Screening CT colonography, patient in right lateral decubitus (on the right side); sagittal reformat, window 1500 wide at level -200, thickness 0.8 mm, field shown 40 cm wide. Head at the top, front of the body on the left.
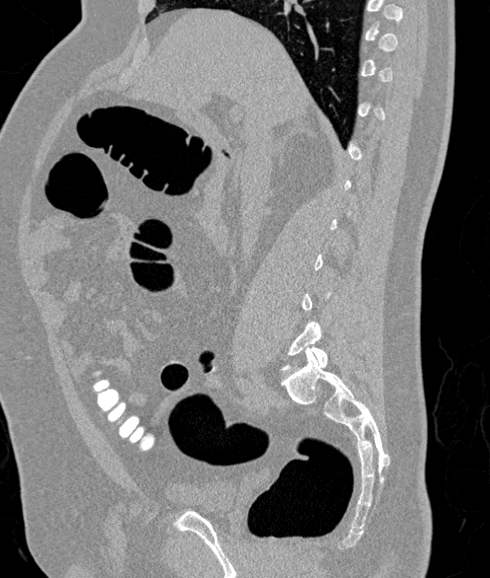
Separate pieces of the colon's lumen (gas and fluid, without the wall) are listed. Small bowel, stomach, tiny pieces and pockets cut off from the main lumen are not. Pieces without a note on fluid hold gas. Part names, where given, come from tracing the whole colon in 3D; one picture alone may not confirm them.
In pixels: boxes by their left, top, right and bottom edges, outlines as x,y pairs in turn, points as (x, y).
The plane lies 3 cm right of the midline. 12 separate pieces of colon lumen.
1. Transverse colon: (l=45, t=153, r=107, b=217); 4.4 cm wide.
2. Transverse colon near the right colic (hepatic) flexure: outline (113,107,143,110,185,131,187,146,193,136,201,139,202,152,206,146,209,148,209,164,187,191,166,193,167,182,160,190,149,187,143,181,148,171,143,169,137,178,129,170,133,166,131,161,127,166,121,163,124,153,117,160,111,157,112,144,105,152,103,147,90,146,80,137,77,123,82,116,90,117,97,108); 4.2 cm wide.
3. Colonic loop: (l=95, t=381, r=107, b=390); 0.6 cm wide; fluid-filled, almost no gas, tagged (1280 HU).
4. Sigmoid colon: (l=98, t=390, r=117, b=409); 1.3 cm wide; filled with fluid, contrast-tagged, about 940 HU.
5. Sigmoid colon: (l=109, t=403, r=124, b=420); 0.7 cm wide; fluid-filled, almost no gas, tagged bright, near 930 HU.
6. Colonic loop: (l=120, t=417, r=137, b=436); 0.9 cm wide; fluid-filled, almost no gas, contrast-tagged, about 950 HU.
7. Cecum: outline (132,243,136,243,157,253,162,253,165,256,165,258,145,259,133,257,130,253); 1.1 cm wide.
8. Cecum: (l=131, t=262, r=172, b=290); 2.2 cm wide.
9. Colonic loop: (l=131, t=428, r=142, b=441); 0.6 cm wide; filled with fluid, contrast-tagged, about 940 HU.
10. Cecum: (l=134, t=219, r=171, b=248); 2.1 cm wide.
11. Sigmoid colon: outline (198,394,209,397,230,426,244,423,264,432,268,441,264,452,241,463,216,465,181,451,167,434,166,419,181,400); 4.4 cm wide; almost all gas.
12. Rectum near the sigmoid colon: (l=248, t=438, r=352, b=537); 6.0 cm wide.